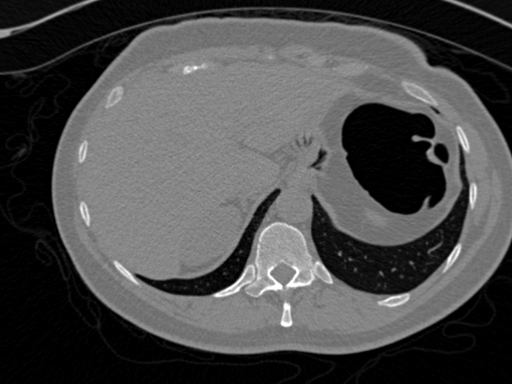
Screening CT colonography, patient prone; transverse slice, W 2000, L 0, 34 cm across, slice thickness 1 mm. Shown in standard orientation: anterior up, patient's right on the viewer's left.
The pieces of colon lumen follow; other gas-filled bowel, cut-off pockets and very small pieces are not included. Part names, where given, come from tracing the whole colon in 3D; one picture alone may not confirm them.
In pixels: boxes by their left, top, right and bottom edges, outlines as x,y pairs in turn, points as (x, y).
The slice lies about 18 cm above the iliac crests. Colon lumen: 2 pieces.
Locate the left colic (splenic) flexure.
On the patient's left, (l=342, t=104, r=444, b=213), 4.5 cm wide, filled with gas.
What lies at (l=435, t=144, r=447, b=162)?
Descending colon near the left colic (splenic) flexure, 0.7 cm wide, no fluid.